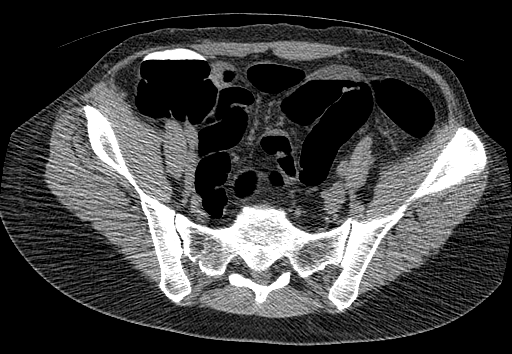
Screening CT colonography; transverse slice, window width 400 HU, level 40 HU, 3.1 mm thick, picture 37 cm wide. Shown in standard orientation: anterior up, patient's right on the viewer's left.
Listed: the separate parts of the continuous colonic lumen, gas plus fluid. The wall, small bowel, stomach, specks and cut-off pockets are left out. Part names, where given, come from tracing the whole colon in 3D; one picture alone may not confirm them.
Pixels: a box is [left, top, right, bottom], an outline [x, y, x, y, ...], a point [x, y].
Position: prone (face down), as the fluid layers on the anterior side.
Level: about 5 cm below the iliac crests. Colon lumen: 3 pieces.
1. Cecum, on the patient's right: [137, 49, 215, 122]; 3.8 cm wide; about 15% fluid, tagged (400 HU), up to 9 mm deep, fluid at [144, 49, 205, 61].
2. Sigmoid colon, near the midline: [239, 178, 249, 191]; 0.7 cm wide; filled with gas.
3. Sigmoid colon, on the patient's left: [377, 80, 432, 132]; 2.7 cm wide; no fluid.